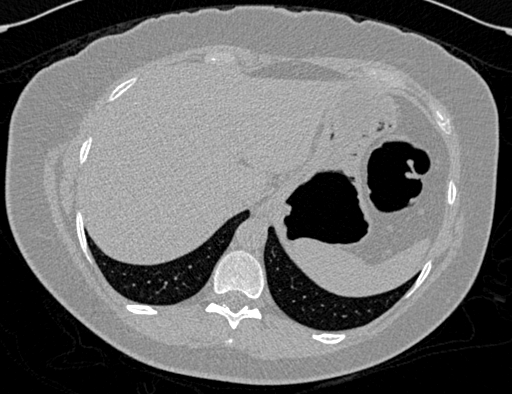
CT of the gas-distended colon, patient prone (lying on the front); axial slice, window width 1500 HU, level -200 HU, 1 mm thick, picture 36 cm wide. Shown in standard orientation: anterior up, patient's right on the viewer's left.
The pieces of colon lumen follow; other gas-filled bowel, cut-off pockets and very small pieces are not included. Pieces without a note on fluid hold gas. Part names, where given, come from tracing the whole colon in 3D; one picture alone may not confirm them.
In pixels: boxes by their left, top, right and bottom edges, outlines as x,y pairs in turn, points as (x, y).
The slice lies about 20 cm above the iliac crests. One piece of colon lumen.
1. Left colic (splenic) flexure, on the patient's left: (l=368, t=142, r=429, b=211); 2.8 cm wide.